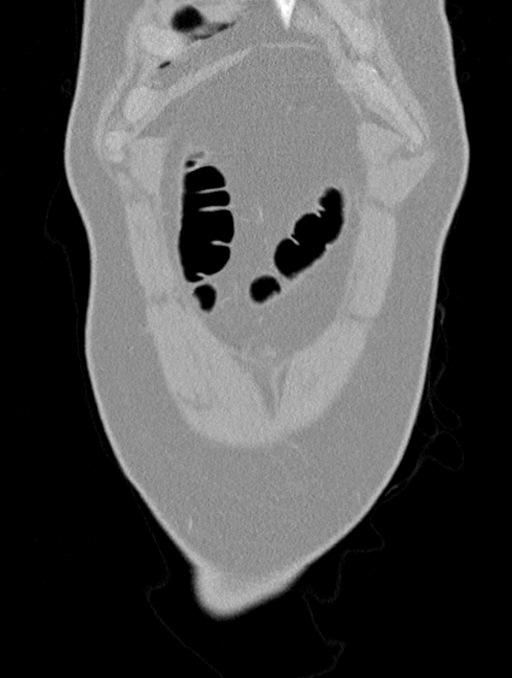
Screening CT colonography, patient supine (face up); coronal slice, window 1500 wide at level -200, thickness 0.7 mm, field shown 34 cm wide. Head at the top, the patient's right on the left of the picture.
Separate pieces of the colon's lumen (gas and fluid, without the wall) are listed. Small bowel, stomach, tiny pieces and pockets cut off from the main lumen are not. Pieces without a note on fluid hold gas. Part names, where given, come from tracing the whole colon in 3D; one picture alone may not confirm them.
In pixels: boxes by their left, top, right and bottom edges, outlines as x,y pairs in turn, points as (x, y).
The open lumen of the colon shows in 4 places.
1. Transverse colon near the hepatic flexure, on the patient's right: (l=180, t=166, r=232, b=281); 2.2 cm wide.
2. Transverse colon, on the patient's right: (l=195, t=285, r=214, b=308); 1.0 cm wide.
3. Transverse colon, near the midline: (l=252, t=278, r=279, b=300); 1.1 cm wide.
4. Transverse colon, on the patient's left: outline (331,190,337,191,340,197,341,223,337,233,324,243,322,251,311,262,299,270,292,271,290,275,284,274,275,260,279,244,290,240,297,246,300,245,292,236,295,234,296,224,306,214,314,214,320,218,320,212,326,210,321,203,322,199); 2.1 cm wide.